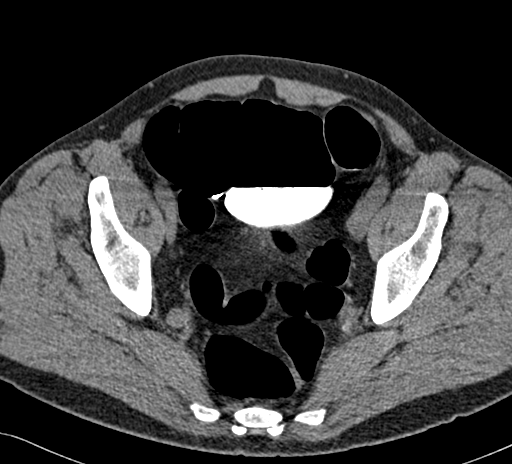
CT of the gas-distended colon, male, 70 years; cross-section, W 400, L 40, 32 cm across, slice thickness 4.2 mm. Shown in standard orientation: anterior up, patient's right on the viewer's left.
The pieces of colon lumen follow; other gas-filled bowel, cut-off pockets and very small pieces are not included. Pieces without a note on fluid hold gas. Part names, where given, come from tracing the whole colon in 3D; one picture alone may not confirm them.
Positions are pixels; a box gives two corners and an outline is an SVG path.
Position: supine (lying on the back), as the fluid layers on the back side.
Height: about 12 cm below the top of the iliac crests. Colon lumen: 9 pieces.
1. Loop of colon, across the midline: x1=145 y1=101 x2=333 y2=225; 6.9 cm wide; 20% of it is fluid, tagged (880 HU), up to 26 mm deep, fluid at x1=213 y1=184 x2=328 y2=225.
2. Loop of colon, on the patient's right: x1=180 y1=192 x2=212 y2=229; 1.9 cm wide.
3. Loop of colon, on the patient's right: outline M204 268L212 271L219 280L221 287L219 309L221 311L225 310L233 299L250 295L258 300L259 305L255 313L245 319H221L211 317L202 311L193 296L192 280L195 273Z; 1.8 cm wide.
4. Loop of colon, near the midline: x1=207 y1=338 x2=292 y2=396; 3.2 cm wide.
5. Loop of colon, on the patient's left: outline M293 320L310 324L320 332L322 337L318 354L308 375H303L281 341V327L286 322Z; 2.3 cm wide.
6. Loop of colon, near the midline: x1=282 y1=286 x2=302 y2=312; 1.2 cm wide.
7. Loop of colon, on the patient's left: x1=307 y1=286 x2=342 y2=316; 1.7 cm wide.
8. Loop of colon, on the patient's left: x1=308 y1=243 x2=348 y2=282; 2.0 cm wide.
9. Loop of colon, on the patient's left: x1=326 y1=107 x2=378 y2=166; 2.9 cm wide.
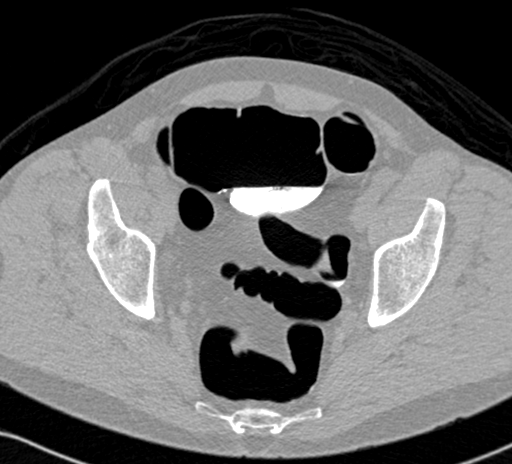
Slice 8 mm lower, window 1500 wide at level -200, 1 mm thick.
The open lumen of the colon shows in 8 places.
1. Loop of colon, on the patient's right: x1=157 y1=128 x2=168 y2=163; 0.6 cm wide.
2. Loop of colon, across the midline: x1=173 y1=106 x2=325 y2=216; 6.0 cm wide; 15% of it is fluid, contrast-tagged, about 870 HU, up to 21 mm deep, fluid at x1=232 y1=184 x2=320 y2=216.
3. Loop of colon, on the patient's right: x1=179 y1=188 x2=213 y2=229; 2.0 cm wide.
4. Loop of colon, across the midline: x1=200 y1=325 x2=322 y2=401; 2.8 cm wide.
5. Loop of colon, near the midline: outline M227 264L234 265L238 272L259 268L267 274L273 271L278 277L286 273L302 284L321 283L338 293L339 309L328 319L286 315L275 307L272 300H265L260 292L250 295L242 285L235 288L239 273L237 271L230 277L224 275L222 269Z; 2.2 cm wide.
6. Loop of colon, near the midline: outline M270 218L277 219L294 230L318 240L322 245L317 258L311 265L296 264L282 259L267 246L259 222Z; 2.0 cm wide.
7. Loop of colon, on the patient's left: x1=323 y1=236 x2=349 y2=278; 1.2 cm wide.
8. Loop of colon, on the patient's left: x1=324 y1=113 x2=374 y2=172; 2.9 cm wide.
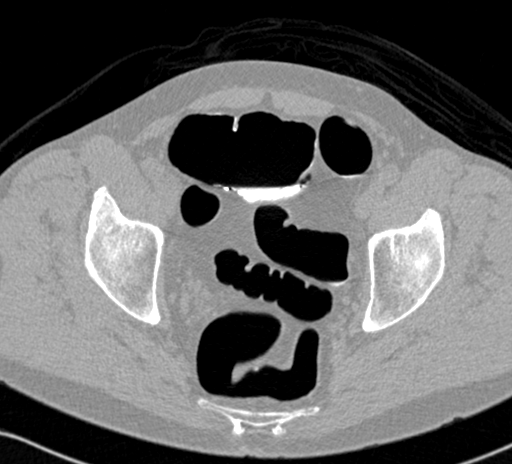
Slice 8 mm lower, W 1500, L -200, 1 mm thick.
The open lumen of the colon shows in 6 places.
1. Loop of colon, across the midline: x1=169 y1=112 x2=314 y2=202; 4.9 cm wide; 10% of it is fluid, tagged bright, near 800 HU, up to 13 mm deep, fluid at x1=223 y1=182 x2=302 y2=202.
2. Loop of colon, on the patient's right: x1=181 y1=186 x2=218 y2=225; 2.1 cm wide.
3. Loop of colon, across the midline: x1=197 y1=313 x2=317 y2=399; 3.0 cm wide.
4. Loop of colon, near the midline: outline M226 250L247 258L243 267L246 273L254 266L263 264L268 267L269 276L277 271L282 279L287 272L302 281L305 289L313 286L328 291L331 298L329 310L316 319H302L280 306L276 298L265 299L263 293L251 296L241 288L221 281L217 276L215 257Z; 2.0 cm wide.
5. Loop of colon, on the patient's left: outline M263 207H278L286 214L281 224L283 228L293 225L298 231L344 236L347 240L346 277L320 279L272 259L259 245L255 230L256 211Z; 2.8 cm wide.
6. Loop of colon, on the patient's left: x1=320 y1=116 x2=371 y2=174; 2.9 cm wide.